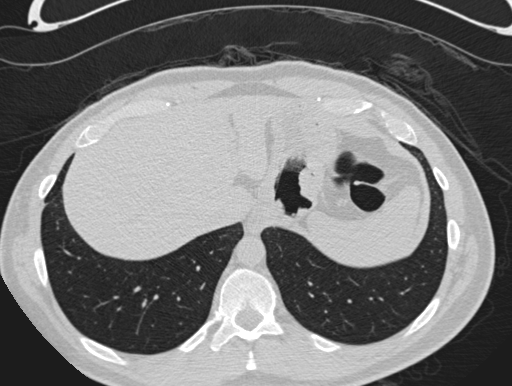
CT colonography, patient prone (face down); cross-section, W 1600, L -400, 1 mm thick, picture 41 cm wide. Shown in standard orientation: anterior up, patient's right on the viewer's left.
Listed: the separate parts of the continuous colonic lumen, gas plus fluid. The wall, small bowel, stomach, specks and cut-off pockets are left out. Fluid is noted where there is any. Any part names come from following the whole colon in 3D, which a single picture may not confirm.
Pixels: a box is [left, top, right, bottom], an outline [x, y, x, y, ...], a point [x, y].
Height: about 18 cm above the top of the iliac crests. One piece of colon lumen.
Descending colon running into the left colic (splenic) flexure, on the patient's left, at outline [344, 156, 348, 156, 352, 166, 366, 164, 381, 171, 382, 176, 375, 182, 358, 179, 352, 182, 355, 186, 365, 185, 373, 187, 381, 193, 384, 197, 377, 208, 365, 210, 353, 201, 350, 189, 351, 182, 348, 176, 339, 182, 337, 181, 338, 178, 346, 174, 337, 170, 337, 162]: 1.9 cm wide.